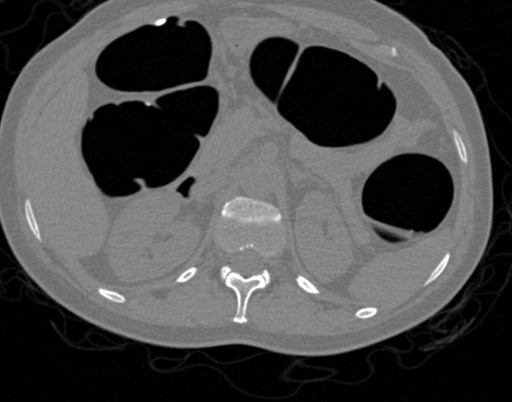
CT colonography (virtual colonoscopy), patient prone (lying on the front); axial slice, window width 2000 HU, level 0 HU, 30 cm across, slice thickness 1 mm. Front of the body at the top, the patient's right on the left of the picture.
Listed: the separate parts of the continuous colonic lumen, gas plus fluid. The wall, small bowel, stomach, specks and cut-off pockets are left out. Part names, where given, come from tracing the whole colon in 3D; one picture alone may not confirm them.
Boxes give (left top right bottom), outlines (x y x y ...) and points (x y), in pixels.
Height: about 13 cm above the top of the iliac crests. The open lumen of the colon shows in 5 places.
Right colic (hepatic) flexure running into the ascending colon, on the patient's right, at (82 86 217 195): 4.3 cm wide, filled with gas. Transverse colon near the right colic (hepatic) flexure, on the patient's right, at (96 17 210 90): 3.9 cm wide, a little fluid, tagged bright, near 1120 HU, up to 5 mm deep, fluid at (151 19 165 26). Transverse colon, near the midline, at outline (270 38 286 39 297 46 273 101 254 81 250 66 255 49 260 43): 2.2 cm wide, gas only. Transverse colon, on the patient's left, at (278 47 395 146): 5.3 cm wide, gas only. Descending colon, on the patient's left, at (362 154 452 231): 4.4 cm wide, filled with gas.